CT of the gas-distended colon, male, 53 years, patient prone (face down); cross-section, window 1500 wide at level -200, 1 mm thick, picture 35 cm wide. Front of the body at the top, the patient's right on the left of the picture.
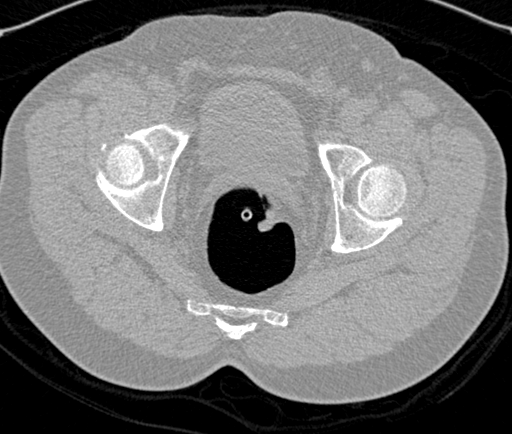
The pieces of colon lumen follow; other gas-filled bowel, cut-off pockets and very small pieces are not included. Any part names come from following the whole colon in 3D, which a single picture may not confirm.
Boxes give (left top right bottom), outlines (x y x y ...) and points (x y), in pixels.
The slice lies about 12 cm below the top of the iliac crests. Colon lumen: one piece.
| Part | Side | Place | Width | Content |
| --- | --- | --- | --- | --- |
| rectum | near the midline | (208 190 294 293) | 4.2 cm | gas only |